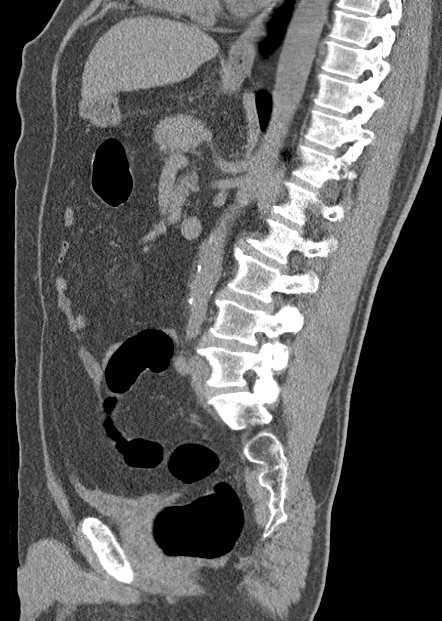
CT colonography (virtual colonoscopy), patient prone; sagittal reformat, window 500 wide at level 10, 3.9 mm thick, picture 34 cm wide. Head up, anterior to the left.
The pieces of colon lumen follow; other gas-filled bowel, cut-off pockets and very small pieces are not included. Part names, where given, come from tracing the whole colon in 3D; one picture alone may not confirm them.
Positions are pixels; a box gives two corners and an outline is an SVG path.
The plane lies 1 cm left of the midline. Colon lumen: 5 pieces.
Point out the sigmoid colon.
Outline M149 330L161 332L170 340L172 350L165 367L155 370L144 365L126 388L112 389L106 374L111 359L125 342Z, 2.8 cm wide, gas only; x1=118 y1=440 x2=160 y2=466, 2.0 cm wide, gas-filled, no fluid.
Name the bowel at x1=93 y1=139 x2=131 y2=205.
Transverse colon, 2.8 cm wide, no fluid.
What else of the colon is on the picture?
Rectum, x1=156 y1=486 x2=240 y2=556, 4.4 cm wide, filled with gas.
Rectosigmoid region, x1=171 y1=446 x2=215 y2=482, 2.8 cm wide, filled with gas.